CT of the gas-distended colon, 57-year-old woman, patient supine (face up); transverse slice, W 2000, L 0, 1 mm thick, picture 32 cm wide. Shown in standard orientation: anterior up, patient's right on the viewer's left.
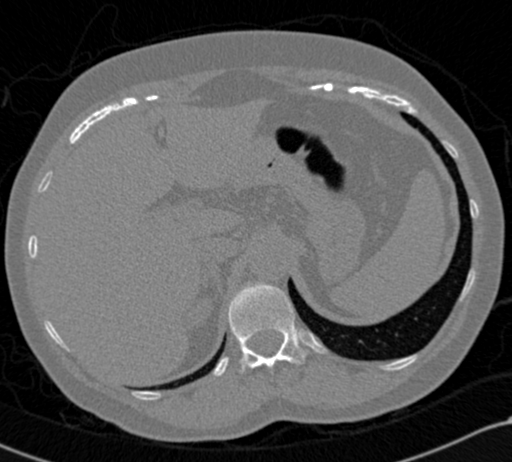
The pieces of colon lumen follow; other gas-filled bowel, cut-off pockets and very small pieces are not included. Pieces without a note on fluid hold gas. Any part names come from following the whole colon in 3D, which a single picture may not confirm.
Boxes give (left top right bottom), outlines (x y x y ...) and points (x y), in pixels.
Level: about 13 cm above the iliac crests. The open lumen of the colon shows in one place.
Transverse colon near the left colic (splenic) flexure, on the patient's left, at outline (281 129 296 130 303 134 308 141 310 139 313 141 317 140 331 156 331 159 341 168 340 181 337 183 339 184 334 186 322 174 311 170 306 159 312 148 306 148 308 142 306 140 293 152 283 149 278 143 278 132): 1.4 cm wide.